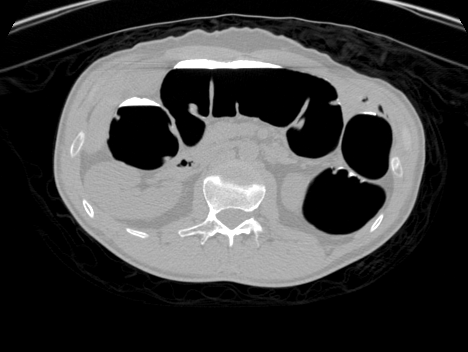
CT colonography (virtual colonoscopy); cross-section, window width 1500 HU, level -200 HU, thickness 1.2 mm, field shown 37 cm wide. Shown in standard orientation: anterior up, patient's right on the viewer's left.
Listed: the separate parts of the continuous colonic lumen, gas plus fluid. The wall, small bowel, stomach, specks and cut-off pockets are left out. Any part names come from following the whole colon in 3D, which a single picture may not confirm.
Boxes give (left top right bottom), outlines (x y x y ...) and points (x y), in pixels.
The fluid lies against the anterior wall of the bowel, so the patient is prone (lying on the front).
Level: about 10 cm above the iliac crests. The open lumen of the colon shows in 4 places.
Ascending colon near the right colic (hepatic) flexure, on the patient's right, at (108 98 177 169): 4.4 cm wide, fluid fills about 5%, tagged (1360 HU), up to 8 mm deep, fluid at (120 98 158 107). Transverse colon near the right colic (hepatic) flexure, across the midline, at outline (196 59 274 64 327 82 336 94 328 103 338 105 341 112 342 127 336 145 317 157 299 155 290 147 287 131 303 127 308 96 295 117 283 126 241 113 237 101 234 115 214 116 211 76 207 115 199 113 194 102 187 104 187 111 204 127 194 144 186 144 176 119 162 101 161 87 179 62): 4.3 cm wide, fluid fills about 10%, tagged (1130 HU), up to 9 mm deep, fluid at (174 59 280 70). Transverse colon, on the patient's left, at (303 169 384 233): 4.6 cm wide, gas-filled; some tagged residue lies along the wall. Descending colon, on the patient's left, at (342 111 391 178): 3.7 cm wide, a little fluid, tagged bright, near 540 HU, up to 4 mm deep, fluid at (365 111 377 115).